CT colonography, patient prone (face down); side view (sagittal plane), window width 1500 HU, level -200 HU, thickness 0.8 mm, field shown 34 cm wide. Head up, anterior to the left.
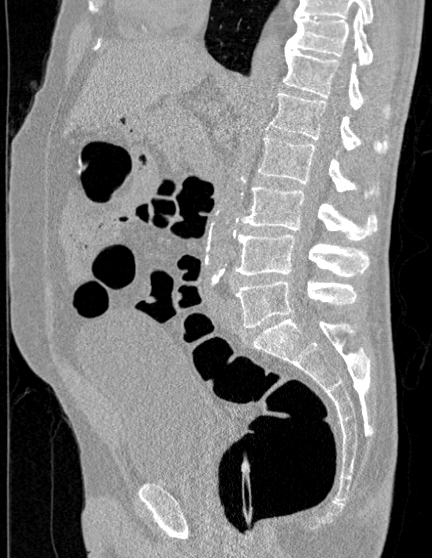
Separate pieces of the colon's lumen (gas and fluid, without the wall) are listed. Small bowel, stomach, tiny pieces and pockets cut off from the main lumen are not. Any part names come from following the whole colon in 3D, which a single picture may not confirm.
Boxes give (left top right bottom), outlines (x y x y ...) and points (x y), in pixels.
The plane lies in the midline. The open lumen of the colon shows in 6 places.
1. Sigmoid colon: (74 282 107 316); 2.5 cm wide; gas-filled, no fluid.
2. Transverse colon: (77 142 130 202); 3.1 cm wide; almost all gas.
3. Sigmoid colon: (92 245 134 288); 3.0 cm wide; no fluid.
4. Sigmoid colon: (184 313 213 341); 1.8 cm wide; no fluid.
5. Sigmoid colon near the rectum: outline (216 337 224 340 232 351 225 361 227 364 241 356 262 369 266 377 271 373 278 376 258 399 252 397 248 401 238 402 220 397 213 389 214 379 206 380 202 377 195 366 193 351 205 341); 3.2 cm wide; no fluid.
6. Rectum near the sigmoid colon: outline (294 380 308 388 324 406 326 415 321 420 332 433 335 449 331 486 315 505 262 517 252 524 251 464 244 451 239 465 240 514 247 528 241 531 225 514 219 491 220 463 232 444 248 433 255 433 249 425 258 417 291 417 283 411 269 410 266 399); 6.5 cm wide; gas, with bright residue at its wall.